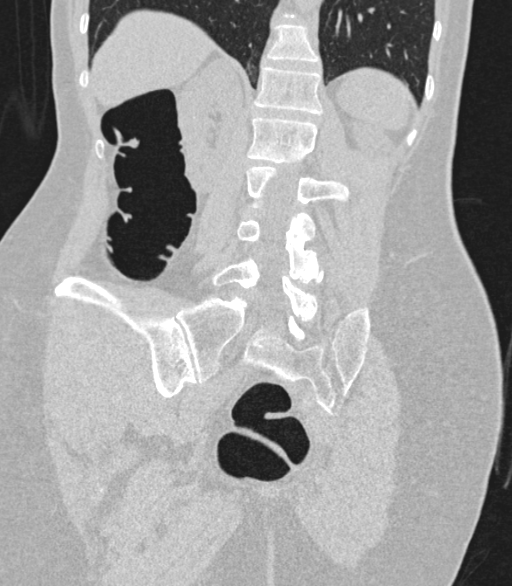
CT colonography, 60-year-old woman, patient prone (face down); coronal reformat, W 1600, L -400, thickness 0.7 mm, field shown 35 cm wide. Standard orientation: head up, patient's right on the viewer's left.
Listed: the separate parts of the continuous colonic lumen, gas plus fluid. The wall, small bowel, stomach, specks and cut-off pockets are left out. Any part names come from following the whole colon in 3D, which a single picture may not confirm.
In pixels: boxes by their left, top, right and bottom edges, outlines as x,y pairs in turn, points as (x, y).
Colon lumen: 3 pieces.
| Part | Side | Place | Width | Content |
| --- | --- | --- | --- | --- |
| colonic loop | on the patient's right | (l=101, t=90, r=195, b=279) | 4.0 cm | no fluid |
| colonic loop | near the midline | (l=218, t=433, r=289, b=480) | 2.7 cm | gas-filled, no fluid |
| colonic loop | near the midline | outline (259,384,280,386,289,398,290,406,285,411,266,411,262,418,293,418,300,423,308,447,297,463,289,458,279,443,252,427,237,425,233,418,232,411,238,400) | 2.0 cm | gas-filled, no fluid |